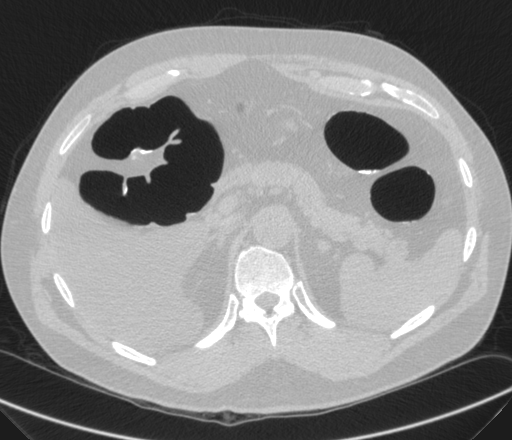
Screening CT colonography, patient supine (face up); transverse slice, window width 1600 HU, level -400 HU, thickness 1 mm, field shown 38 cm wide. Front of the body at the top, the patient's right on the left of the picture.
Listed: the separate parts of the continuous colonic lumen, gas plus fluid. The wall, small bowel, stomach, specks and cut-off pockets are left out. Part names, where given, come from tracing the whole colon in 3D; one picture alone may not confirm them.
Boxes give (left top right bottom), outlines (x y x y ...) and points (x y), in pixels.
Height: about 17 cm above the iliac crests. 3 separate pieces of colon lumen.
| Part | Side | Place | Width | Content |
| --- | --- | --- | --- | --- |
| transverse colon running into the hepatic flexure | on the patient's right | outline (166 97 179 99 218 137 222 162 218 177 209 183 210 196 199 209 187 211 183 220 169 224 154 220 145 224 131 222 95 207 80 191 85 173 106 171 122 177 121 195 125 197 129 178 142 176 149 184 151 172 168 164 164 156 166 147 182 142 174 138 180 131 177 127 154 148 138 145 122 158 110 158 94 150 96 132 115 113 127 108 149 109) | 3.9 cm | gas-filled; some tagged residue lies along the wall |
| transverse colon near the splenic flexure | on the patient's left | (325 112 407 169) | 4.0 cm | gas, with bright residue at its wall |
| descending colon | on the patient's left | (371 167 433 220) | 3.8 cm | no fluid |